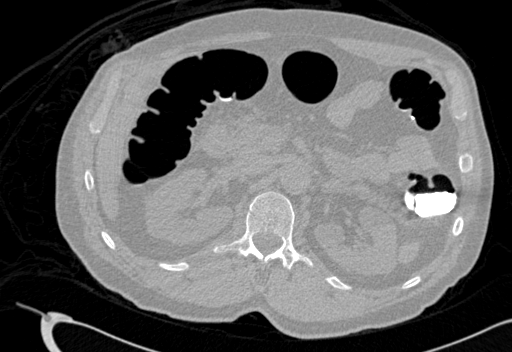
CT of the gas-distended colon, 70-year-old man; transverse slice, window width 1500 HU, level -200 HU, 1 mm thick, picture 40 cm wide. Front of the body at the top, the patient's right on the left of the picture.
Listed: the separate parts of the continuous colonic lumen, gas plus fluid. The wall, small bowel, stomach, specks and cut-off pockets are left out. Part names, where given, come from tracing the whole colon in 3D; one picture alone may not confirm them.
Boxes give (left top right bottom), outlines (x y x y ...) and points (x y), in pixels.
Patient supine: fluid settles along the back wall.
The slice lies about 8 cm above the top of the iliac crests. The open lumen of the colon shows in 4 places.
1. Transverse colon running into the right colic (hepatic) flexure, on the patient's right: outline (215 50 241 51 262 59 267 70 262 86 242 99 237 98 235 90 229 96 221 96 214 88 212 101 199 100 205 107 201 116 193 118 195 124 185 126 190 131 185 156 175 159 174 167 162 175 142 182 130 181 123 169 131 159 129 142 145 142 132 130 143 113 160 114 157 108 148 105 149 97 159 89 170 92 162 78 176 63 191 57 201 60 204 53); 3.4 cm wide; gas-filled; some tagged residue lies along the wall.
2. Transverse colon, on the patient's left: (282 51 336 102); 3.7 cm wide; gas only.
3. Transverse colon, on the patient's left: outline (415 69 428 74 430 77 428 83 436 82 444 93 444 96 437 101 438 122 429 129 417 123 410 106 400 107 402 98 399 96 394 100 391 93 390 84 393 76 403 70 409 74); 2.4 cm wide; no fluid.
4. Descending colon, on the patient's left: (408 174 454 215); 2.1 cm wide; 70% of it is fluid, tagged (2550 HU), up to 21 mm deep, fluid at (408 189 454 215).
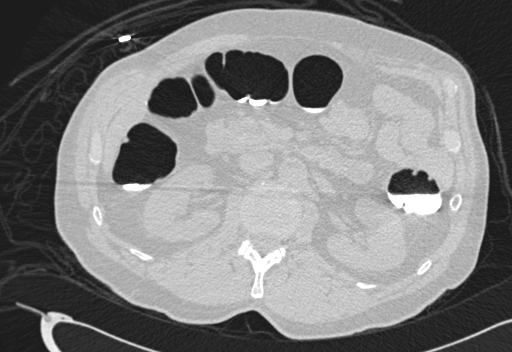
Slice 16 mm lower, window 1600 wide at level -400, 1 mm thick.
The open lumen of the colon shows in 6 places.
1. Right colic (hepatic) flexure running into the ascending colon, on the patient's right: (113 124 176 189); 3.8 cm wide; 5% of it is fluid, tagged bright, near 1690 HU, up to 5 mm deep, fluid at (123 183 149 189).
2. Ascending colon, on the patient's right: (148 78 196 117); 2.9 cm wide; gas-filled, no fluid.
3. Ascending colon near the cecum, on the patient's right: outline (197 76 203 77 206 80 213 93 212 100 210 104 207 106 204 106 200 102 194 89 192 81); 1.2 cm wide; filled with gas.
4. Transverse colon, near the midline: (206 50 287 105); 3.9 cm wide; fluid fills about 5%, contrast-tagged, about 1840 HU, fluid at (238 94 267 105).
5. Transverse colon, on the patient's left: (293 56 342 107); 3.6 cm wide; gas-filled; some tagged residue lies along the wall.
6. Descending colon, on the patient's left: (389 170 438 213); 2.8 cm wide; 50% of it is fluid, tagged bright, near 2310 HU, up to 17 mm deep, fluid at (390 192 437 213).
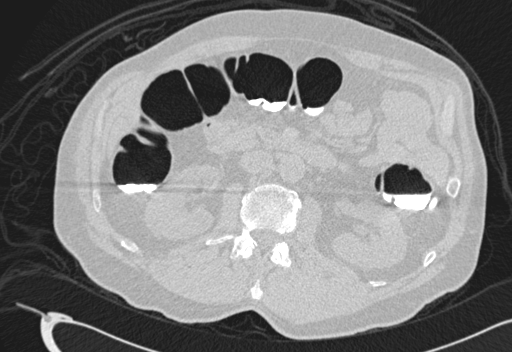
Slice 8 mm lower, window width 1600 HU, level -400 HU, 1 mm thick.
Colon lumen: 5 pieces.
1. Right colic (hepatic) flexure running into the ascending colon, on the patient's right: (113 129 170 191); 3.4 cm wide; 10% of it is fluid, tagged (1810 HU), up to 8 mm deep, fluid at (120 182 156 191).
2. Ascending colon near the cecum, on the patient's right: (141 64 229 129); 3.6 cm wide; no fluid.
3. Transverse colon, near the midline: (225 53 292 110); 3.8 cm wide; fluid fills about 10%, tagged (2260 HU), up to 10 mm deep, fluid at (249 98 285 110).
4. Transverse colon, on the patient's left: (297 58 341 114); 3.2 cm wide; 5% of it is fluid, contrast-tagged, about 780 HU, up to 8 mm deep, fluid at (306 105 322 114).
5. Descending colon, on the patient's left: (384 164 430 209); 2.8 cm wide; 40% of it is fluid, contrast-tagged, about 1970 HU, up to 14 mm deep, fluid at (384 192 428 209).